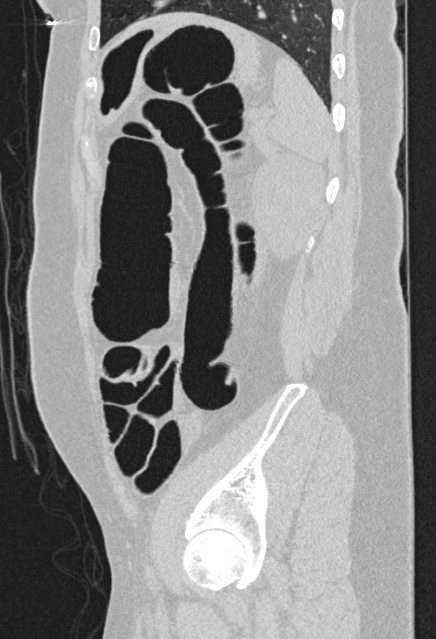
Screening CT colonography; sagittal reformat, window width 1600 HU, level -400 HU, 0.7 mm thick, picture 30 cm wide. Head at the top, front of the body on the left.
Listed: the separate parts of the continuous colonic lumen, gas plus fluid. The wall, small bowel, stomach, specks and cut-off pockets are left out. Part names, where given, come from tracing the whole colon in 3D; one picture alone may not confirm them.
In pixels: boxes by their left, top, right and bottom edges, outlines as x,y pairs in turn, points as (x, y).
The fluid lies against the back wall of the bowel, so the patient is supine (face up).
The plane lies 7 cm left of the midline. 8 separate pieces of colon lumen.
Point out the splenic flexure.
(l=144, t=26, r=233, b=94), 4.1 cm wide, gas only; descending colon running into the splenic flexure, (l=194, t=84, r=244, b=140), 2.6 cm wide, gas only.
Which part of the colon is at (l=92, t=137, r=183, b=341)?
Transverse colon, 5.5 cm wide, 5% of it is fluid, untagged (40 HU), up to 11 mm deep, fluid at (l=168, t=260, r=183, b=314).
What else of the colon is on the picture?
Sigmoid colon, (l=103, t=347, r=140, b=377), 1.7 cm wide, gas only.
Transverse colon, (l=123, t=122, r=151, b=138), 0.8 cm wide, no fluid.
Sigmoid colon near the descending colon, outline (155,99,185,106,220,163,212,174,220,175,224,202,213,207,224,208,228,214,229,295,235,298,229,301,230,330,221,352,207,366,223,365,227,369,223,383,234,383,235,391,229,402,215,409,194,403,186,394,180,375,189,290,205,241,208,208,196,176,183,158,184,149,171,146,161,129,144,115,144,106), 3.0 cm wide, gas-filled, no fluid.
Descending colon, (l=223, t=141, r=241, b=149), 0.6 cm wide, gas-filled, no fluid.
Descending colon, outline (238,226,247,226,252,229,252,235,257,235,258,239,264,243,264,248,272,251,272,253,268,255,270,258,267,264,268,269,262,276,263,280,259,282,254,282,254,276,243,270,239,255,241,244,255,243,256,237,253,236,252,240,240,240,237,235), 1.9 cm wide, 50% of it is fluid, untagged (30 HU), up to 16 mm deep, fluid at (l=250, t=235, r=272, b=282).